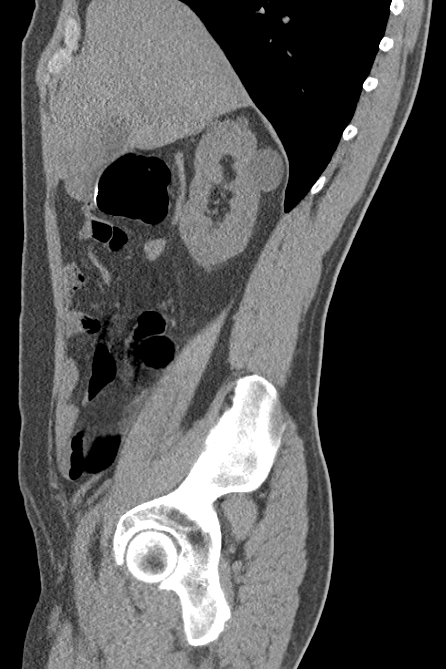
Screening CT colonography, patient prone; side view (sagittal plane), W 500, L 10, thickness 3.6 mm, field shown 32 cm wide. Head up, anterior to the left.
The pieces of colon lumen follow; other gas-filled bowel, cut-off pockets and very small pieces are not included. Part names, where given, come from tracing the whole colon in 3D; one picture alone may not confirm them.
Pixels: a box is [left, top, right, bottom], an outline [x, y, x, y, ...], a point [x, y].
The plane lies 6 cm right of the midline. The open lumen of the colon shows in 2 places.
| Part | Place | Width | Content |
| --- | --- | --- | --- |
| transverse colon near the hepatic flexure | [97, 155, 167, 222] | 3.8 cm | filled with gas |
| cecum | [141, 338, 170, 365] | 1.9 cm | filled with gas |